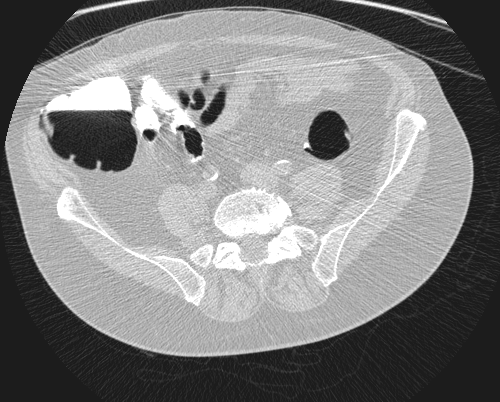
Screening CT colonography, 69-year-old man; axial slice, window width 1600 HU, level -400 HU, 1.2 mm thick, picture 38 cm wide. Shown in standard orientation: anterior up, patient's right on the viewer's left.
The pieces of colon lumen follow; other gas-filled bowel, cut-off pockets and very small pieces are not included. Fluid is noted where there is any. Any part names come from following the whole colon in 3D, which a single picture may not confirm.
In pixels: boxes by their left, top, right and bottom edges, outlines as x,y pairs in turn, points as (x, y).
Patient prone (lying on the front): fluid settles along the anterior wall.
Level: about 4 cm below the iliac crests. Colon lumen: 2 pieces.
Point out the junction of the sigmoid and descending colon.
On the patient's left, (l=305, t=111, r=348, b=159), 2.7 cm wide.
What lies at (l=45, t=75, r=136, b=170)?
Cecum near the ascending colon, 5.5 cm wide, about 35% fluid, tagged bright, near 1620 HU, up to 30 mm deep, fluid at (l=45, t=75, r=133, b=113).